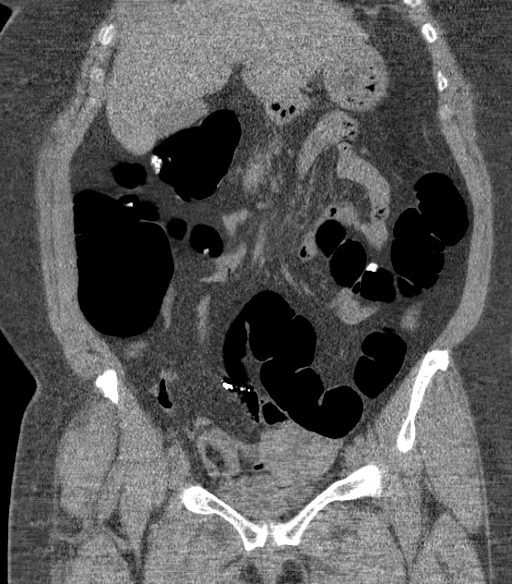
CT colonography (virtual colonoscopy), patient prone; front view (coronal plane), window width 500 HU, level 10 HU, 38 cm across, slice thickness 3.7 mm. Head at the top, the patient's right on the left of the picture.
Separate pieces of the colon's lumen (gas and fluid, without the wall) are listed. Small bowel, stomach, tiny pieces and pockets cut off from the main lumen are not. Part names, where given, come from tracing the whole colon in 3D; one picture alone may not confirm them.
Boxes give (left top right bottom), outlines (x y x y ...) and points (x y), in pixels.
11 separate pieces of colon lumen.
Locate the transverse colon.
On the patient's right, (119 168 140 185), 1.1 cm wide, gas only; on the patient's right, outline (222 111 230 112 229 116 238 126 229 161 209 194 201 197 185 194 162 176 165 163 169 168 173 159 164 144 181 132 200 130 211 115), 4.0 cm wide, filled with gas; on the patient's right, (194 229 219 252), 1.3 cm wide, gas-filled, no fluid; on the patient's left, (319 223 342 251), 1.5 cm wide, filled with gas; on the patient's left, (332 242 364 283), 2.2 cm wide, filled with gas; on the patient's left, (362 271 392 298), 1.9 cm wide, gas, with bright residue at its wall; on the patient's left, outline (431 174 441 175 448 181 444 183 454 188 464 207 466 222 460 237 450 244 432 230 427 233 442 246 441 250 429 251 441 255 441 265 432 273 435 276 432 281 420 286 395 268 392 252 394 241 399 241 396 226 405 211 413 209 427 221 419 196 425 187 419 183), 2.9 cm wide, filled with gas.
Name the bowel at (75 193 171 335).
Cecum, 6.6 cm wide, no fluid.
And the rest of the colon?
Sigmoid colon, on the patient's right, outline (240 319 244 330 244 340 241 344 242 353 240 353 236 357 236 359 234 360 235 362 232 359 230 361 229 360 228 356 230 355 228 354 227 344 231 337 230 336 232 329), 1.1 cm wide, filled with gas.
Sigmoid colon, near the midline, outline (264 294 279 297 293 313 289 319 301 317 312 330 311 360 291 373 297 375 310 369 319 379 321 391 315 409 320 411 326 394 335 389 348 388 358 399 358 417 341 435 326 435 301 424 266 387 262 367 274 361 275 356 269 354 259 359 254 353 251 323 244 315 249 305), 3.2 cm wide, filled with gas.
Junction of the sigmoid and descending colon, on the patient's left, outline (374 333 398 338 401 340 404 350 399 366 386 384 375 393 368 393 357 383 356 370 359 368 361 358 376 367 380 365 372 353 363 349 365 342), 2.0 cm wide, filled with gas.